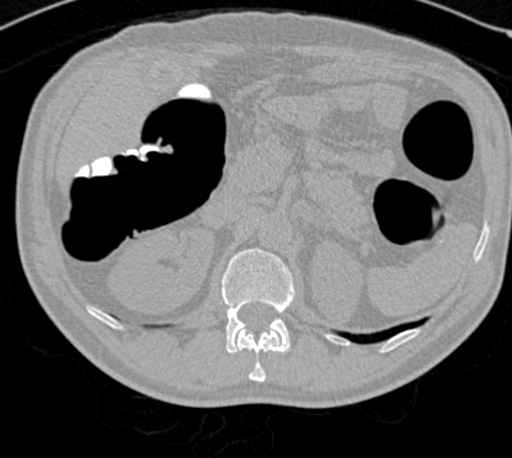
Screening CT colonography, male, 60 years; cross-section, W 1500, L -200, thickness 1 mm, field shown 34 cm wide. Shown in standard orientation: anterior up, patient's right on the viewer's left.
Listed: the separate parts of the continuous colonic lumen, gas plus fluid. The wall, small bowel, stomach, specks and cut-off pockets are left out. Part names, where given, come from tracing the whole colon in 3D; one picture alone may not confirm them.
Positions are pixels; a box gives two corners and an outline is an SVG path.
Patient prone (lying on the front): fluid settles along the front wall.
Height: about 11 cm above the iliac crests. 3 separate pieces of colon lumen.
1. Transverse colon running into the right colic (hepatic) flexure, on the patient's right: outline M191 84L205 86L210 98L202 102L217 105L224 116V162L208 197L187 214L167 223L140 231L133 228L131 237L126 234L99 259L73 256L64 245L62 231L71 217L74 175L81 167L103 157L110 160V175H117L114 158L143 145L155 146L158 153L171 155L173 146L168 142L162 145L160 135L155 142H144L143 128L152 112Z; 4.8 cm wide; 10% of it is fluid, tagged (930 HU), up to 14 mm deep, fluid at x1=174 y1=84 x2=210 y2=101, x1=121 y1=145 x2=158 y2=161 and x1=74 y1=157 x2=111 y2=178.
2. Descending colon, on the patient's left: x1=374 y1=179 x2=437 y2=243; 3.6 cm wide; gas-filled, no fluid.
3. Transverse colon, on the patient's left: x1=403 y1=101 x2=472 y2=179; 4.4 cm wide; gas-filled, no fluid.